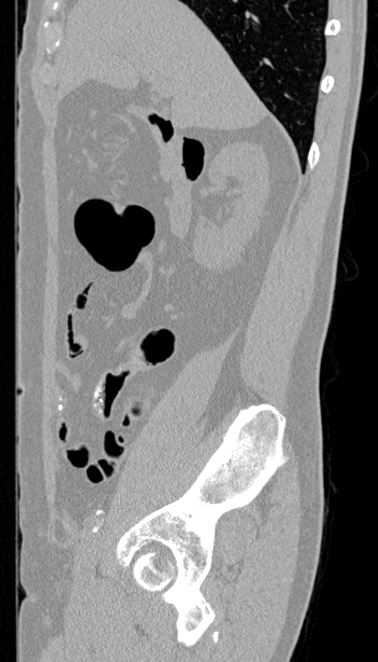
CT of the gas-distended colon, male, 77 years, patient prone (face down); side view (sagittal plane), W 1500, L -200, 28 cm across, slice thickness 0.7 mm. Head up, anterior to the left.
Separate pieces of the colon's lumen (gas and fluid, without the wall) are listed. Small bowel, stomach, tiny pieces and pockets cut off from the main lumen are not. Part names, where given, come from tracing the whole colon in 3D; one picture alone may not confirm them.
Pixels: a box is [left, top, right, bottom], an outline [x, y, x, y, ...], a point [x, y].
The plane lies 6 cm right of the midline. The open lumen of the colon shows in one place.
1. Colonic loop: [75, 199, 153, 271]; 3.8 cm wide; gas-filled, no fluid.